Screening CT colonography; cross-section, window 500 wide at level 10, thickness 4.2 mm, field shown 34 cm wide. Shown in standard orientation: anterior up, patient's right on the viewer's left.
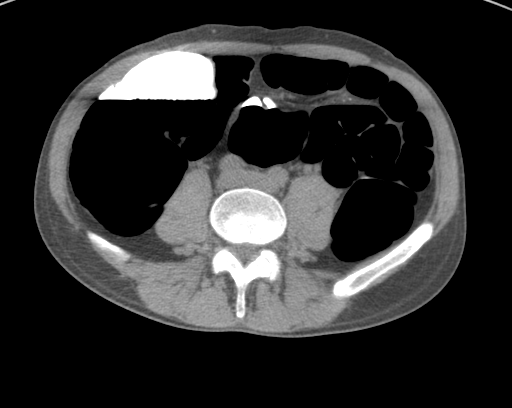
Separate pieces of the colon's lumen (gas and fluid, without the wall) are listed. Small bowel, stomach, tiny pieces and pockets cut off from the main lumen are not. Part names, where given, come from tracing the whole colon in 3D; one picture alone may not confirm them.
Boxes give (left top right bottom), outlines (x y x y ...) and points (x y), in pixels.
Patient prone: fluid settles along the front wall.
Height: about 1 cm below the top of the iliac crests. 4 separate pieces of colon lumen.
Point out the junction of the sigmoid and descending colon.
Descending colon near the sigmoid colon, on the patient's left, (332 181 412 258), 4.0 cm wide, filled with gas; on the patient's left, (369 162 395 177), 0.9 cm wide, no fluid.
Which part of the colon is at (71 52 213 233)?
Stretch from the ascending colon to the cecum, 5.6 cm wide, 25% of it is fluid, tagged (990 HU), up to 36 mm deep, fluid at (98 52 213 104).
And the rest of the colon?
Sigmoid colon, near the midline, (229 97 305 165), 3.7 cm wide, about 10% fluid, tagged (690 HU), up to 10 mm deep, fluid at (243 97 276 111).